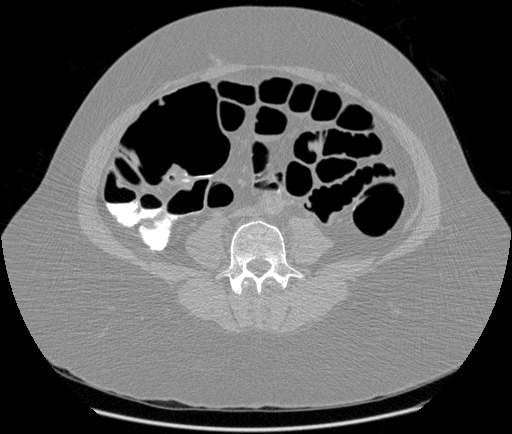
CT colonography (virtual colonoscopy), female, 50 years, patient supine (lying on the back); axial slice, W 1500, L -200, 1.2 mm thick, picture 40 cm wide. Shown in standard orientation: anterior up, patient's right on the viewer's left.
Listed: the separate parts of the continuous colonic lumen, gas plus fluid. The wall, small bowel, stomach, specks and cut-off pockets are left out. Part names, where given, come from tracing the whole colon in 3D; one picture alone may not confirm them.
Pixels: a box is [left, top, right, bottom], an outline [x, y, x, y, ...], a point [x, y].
Height: about 1 cm above the top of the iliac crests. The open lumen of the colon shows in 3 places.
Cecum near the ascending colon, on the patient's right, at outline [116, 159, 121, 159, 124, 161, 134, 172, 139, 179, 137, 183, 131, 182, 122, 174, 116, 164]: 0.8 cm wide, gas only. Cecum, on the patient's right, at outline [202, 82, 214, 91, 217, 125, 229, 143, 225, 161, 211, 173, 195, 175, 172, 162, 157, 183, 148, 182, 140, 171, 143, 166, 139, 156, 121, 142, 122, 137, 153, 102, 157, 100, 163, 106, 163, 97]: 5.2 cm wide, gas, with bright residue at its wall. Descending colon, on the patient's left, at [353, 184, 403, 235]: 2.9 cm wide, filled with gas.